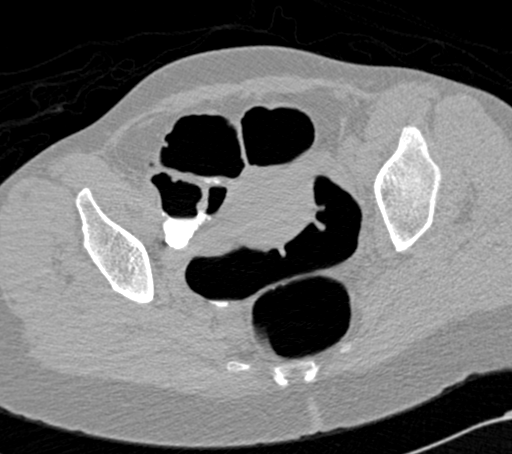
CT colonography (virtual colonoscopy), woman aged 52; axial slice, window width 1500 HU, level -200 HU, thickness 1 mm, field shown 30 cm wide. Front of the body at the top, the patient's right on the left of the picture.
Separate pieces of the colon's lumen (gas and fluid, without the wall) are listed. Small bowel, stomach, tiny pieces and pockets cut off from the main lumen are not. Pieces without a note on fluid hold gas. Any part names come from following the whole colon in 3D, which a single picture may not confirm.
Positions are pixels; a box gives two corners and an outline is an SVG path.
Position: supine, as the fluid layers on the posterior side.
The slice lies about 10 cm below the top of the iliac crests. 6 separate pieces of colon lumen.
1. Colon, on the patient's right: outline M161 173L166 174L173 183L181 181L191 184L200 192V197L194 206L195 212L199 214V224L180 251L174 250L165 237L163 214L166 211L163 208L161 193L152 181L155 175Z; 2.0 cm wide; 45% of it is fluid, tagged bright, near 860 HU, up to 23 mm deep, fluid at x1=163 y1=212 x2=200 y2=251.
2. Colon, on the patient's right: x1=161 y1=115 x2=243 y2=177; 3.5 cm wide.
3. Colon, across the midline: outline M318 177L346 192L359 209L356 246L349 256L267 283L243 297L238 307L216 306L190 287L186 271L194 259L222 258L243 248L265 254L275 249L284 258L285 245L311 223L323 232L326 224L316 217L326 207L316 202L314 187Z; 2.9 cm wide; a little fluid, near 140 HU, up to 6 mm deep, fluid at x1=207 y1=298 x2=242 y2=307.
4. Colon, on the patient's right: x1=203 y1=187 x2=225 y2=221; 0.8 cm wide; gas, with bright residue at its wall.
5. Colon, near the midline: x1=241 y1=107 x2=313 y2=165; 3.1 cm wide.
6. Colon, near the midline: x1=253 y1=277 x2=349 y2=357; 4.2 cm wide.